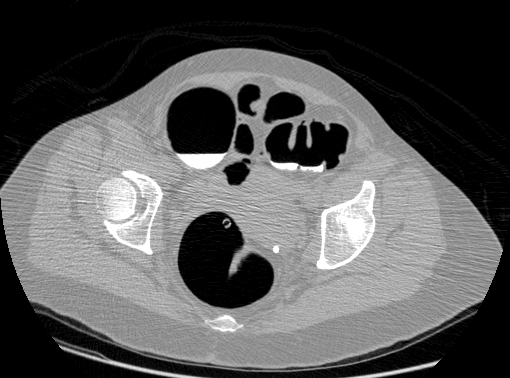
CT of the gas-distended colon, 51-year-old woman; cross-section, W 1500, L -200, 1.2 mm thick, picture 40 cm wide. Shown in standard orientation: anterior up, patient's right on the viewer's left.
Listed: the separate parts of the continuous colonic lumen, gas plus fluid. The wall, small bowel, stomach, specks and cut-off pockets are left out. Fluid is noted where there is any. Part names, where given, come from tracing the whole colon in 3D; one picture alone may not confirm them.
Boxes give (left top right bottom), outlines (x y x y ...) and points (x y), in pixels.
Position: supine, as the fluid layers on the back side.
The slice lies about 13 cm below the top of the iliac crests. 3 separate pieces of colon lumen.
1. Loop of colon, on the patient's right: (167 88 234 168); 5.1 cm wide; 15% of it is fluid, tagged bright, near 1000 HU, up to 13 mm deep, fluid at (177 152 224 168).
2. Loop of colon: outline (211 212 229 217 242 239 232 253 228 278 252 254 264 259 272 269 267 292 247 304 210 304 194 294 180 272 179 250 187 228 196 218); 4.1 cm wide.
3. Loop of colon, on the patient's left: (266 122 347 171); 2.2 cm wide; fluid fills about 10%, tagged (830 HU), up to 9 mm deep, fluid at (271 160 324 171).